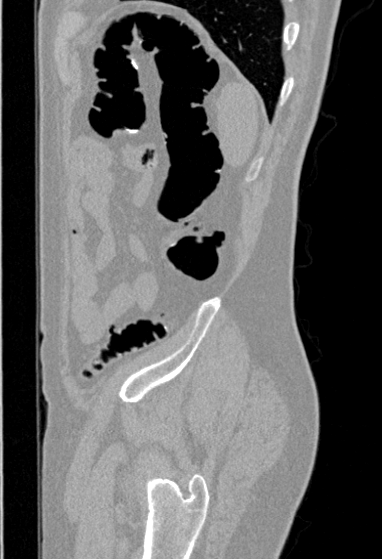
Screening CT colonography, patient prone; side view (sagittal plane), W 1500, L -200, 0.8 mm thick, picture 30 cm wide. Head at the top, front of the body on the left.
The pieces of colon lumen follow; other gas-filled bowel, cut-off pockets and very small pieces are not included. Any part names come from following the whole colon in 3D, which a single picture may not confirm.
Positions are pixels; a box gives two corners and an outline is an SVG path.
The plane lies 12 cm left of the midline. Colon lumen: 3 pieces.
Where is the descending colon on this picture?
Stretch from the descending colon to the transverse colon, outline M139 12L186 26L198 39L191 48L201 46L205 60L213 59L218 68L213 86L201 89L202 101L189 103L205 114L201 134L217 140L218 180L176 221L158 209L171 166L161 123L164 81L155 59L160 49L143 47L135 22L130 43L120 46L136 71L133 90L142 95L144 120L138 128L124 125L104 136L89 119L91 109L102 110L94 104L98 93L113 96L99 86L107 79L97 75L95 53L106 50L103 40L114 23Z, 3.8 cm wide, gas, with bright residue at its wall; outline M215 231L223 232V240L219 246H215L217 264L210 275L199 280L178 268L169 258L168 250L183 238L195 237L194 241L201 244L204 237H212Z, 2.6 cm wide, gas-filled, no fluid.
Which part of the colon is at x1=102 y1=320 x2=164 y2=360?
Junction of the sigmoid and descending colon, 1.6 cm wide, no fluid.